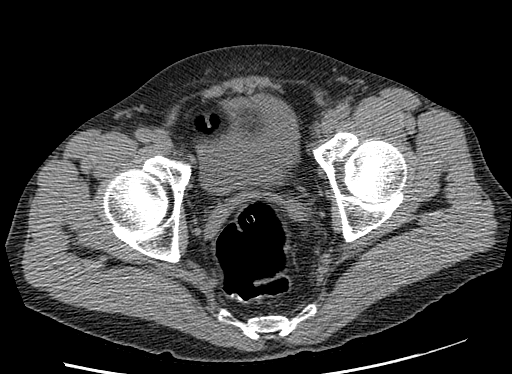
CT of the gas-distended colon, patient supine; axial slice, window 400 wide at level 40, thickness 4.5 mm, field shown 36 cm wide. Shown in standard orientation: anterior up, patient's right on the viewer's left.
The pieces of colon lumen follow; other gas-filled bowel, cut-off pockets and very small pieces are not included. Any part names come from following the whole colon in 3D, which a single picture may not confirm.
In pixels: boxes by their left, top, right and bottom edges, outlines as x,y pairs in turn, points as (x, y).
Height: about 12 cm below the iliac crests. Colon lumen: 2 pieces.
1. Rectum, near the midline: outline (257,205,271,212,279,228,282,258,273,271,252,277,250,285,257,289,256,294,245,299,237,291,225,289,227,272,217,243,231,224,242,234,245,228,240,223,240,216,250,206); 3.2 cm wide; gas-filled, no fluid.
2. Rectum, near the midline: (l=261, t=280, r=286, b=293); 0.7 cm wide; filled with gas.